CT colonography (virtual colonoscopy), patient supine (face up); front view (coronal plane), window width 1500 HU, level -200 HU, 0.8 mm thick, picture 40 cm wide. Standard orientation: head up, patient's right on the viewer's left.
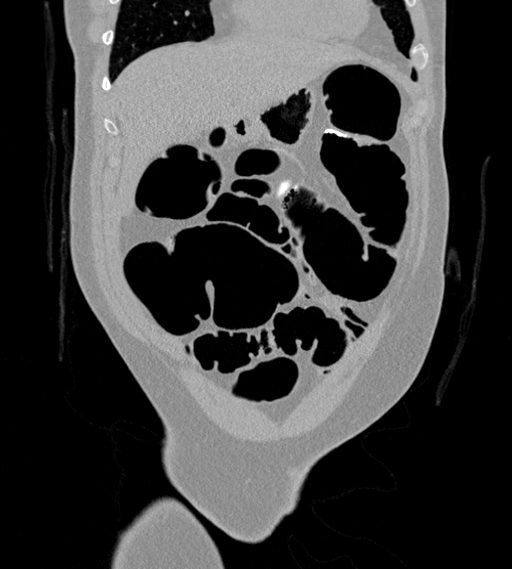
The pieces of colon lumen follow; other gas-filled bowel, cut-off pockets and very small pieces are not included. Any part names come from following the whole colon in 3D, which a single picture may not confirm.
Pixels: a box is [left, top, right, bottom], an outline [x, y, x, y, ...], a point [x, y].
The open lumen of the colon shows in 8 places.
1. Colon, across the midline: [124, 223, 297, 335]; 5.6 cm wide; no fluid.
2. Colon, on the patient's right: [136, 145, 220, 218]; 4.7 cm wide; filled with gas.
3. Colon, near the midline: outline [263, 331, 266, 333, 264, 338, 266, 346, 264, 347, 260, 343, 255, 355, 249, 351, 247, 353, 249, 361, 235, 367, 231, 372, 221, 372, 217, 359, 214, 359, 212, 366, 206, 369, 195, 355, 194, 342, 202, 336, 208, 334, 216, 338, 219, 336, 219, 332, 225, 332, 232, 337, 234, 333, 244, 333, 247, 343, 251, 341, 252, 336, 259, 344]; 2.5 cm wide; gas only.
4. Colon, near the midline: [233, 357, 297, 400]; 3.0 cm wide; gas-filled, no fluid.
5. Colon, on the patient's left: [273, 307, 345, 365]; 2.4 cm wide; gas-filled, no fluid.
6. Colon, on the patient's left: outline [284, 182, 287, 191, 294, 187, 307, 189, 324, 212, 333, 209, 349, 221, 361, 238, 360, 257, 364, 262, 369, 259, 369, 245, 385, 250, 394, 260, 387, 283, 377, 295, 359, 301, 332, 293, 326, 287, 305, 257, 306, 236, 288, 214, 288, 193, 278, 193]; 4.5 cm wide; under 5% fluid, contrast-tagged, about 550 HU, fluid at [278, 182, 291, 194].
7. Colon, on the patient's left: outline [328, 133, 351, 138, 358, 147, 385, 144, 403, 165, 404, 172, 399, 178, 404, 181, 407, 204, 394, 244, 373, 238, 370, 232, 376, 228, 361, 220, 367, 214, 352, 207, 335, 175, 321, 160, 322, 138]; 4.8 cm wide; gas, with bright residue at its wall.
8. Colon, on the patient's left: [323, 64, 399, 139]; 5.0 cm wide; gas only.